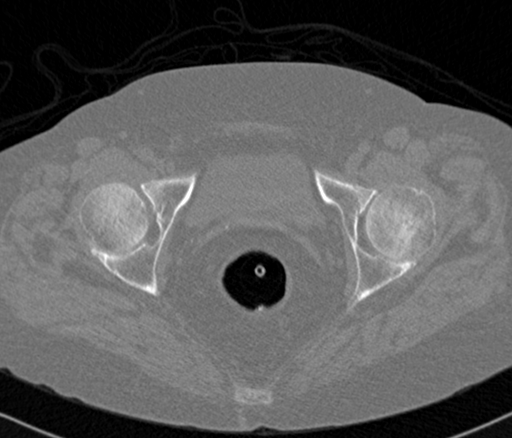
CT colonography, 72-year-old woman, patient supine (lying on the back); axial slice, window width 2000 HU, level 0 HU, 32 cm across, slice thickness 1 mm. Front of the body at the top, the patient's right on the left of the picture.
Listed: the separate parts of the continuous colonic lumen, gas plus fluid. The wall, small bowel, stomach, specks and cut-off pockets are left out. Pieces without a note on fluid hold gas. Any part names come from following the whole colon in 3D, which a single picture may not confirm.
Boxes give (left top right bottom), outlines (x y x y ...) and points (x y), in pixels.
Level: about 13 cm below the top of the iliac crests. Colon lumen: one piece.
1. Rectum, near the midline: (224 253 284 308); 3.1 cm wide.